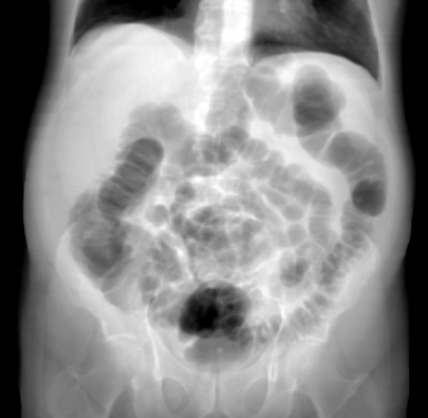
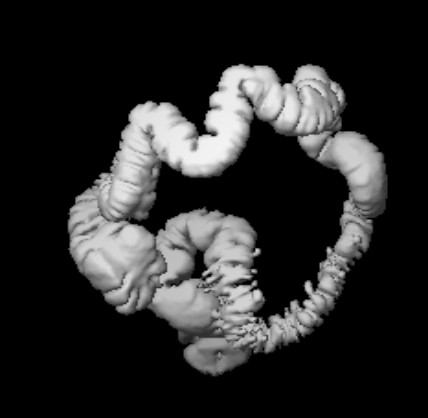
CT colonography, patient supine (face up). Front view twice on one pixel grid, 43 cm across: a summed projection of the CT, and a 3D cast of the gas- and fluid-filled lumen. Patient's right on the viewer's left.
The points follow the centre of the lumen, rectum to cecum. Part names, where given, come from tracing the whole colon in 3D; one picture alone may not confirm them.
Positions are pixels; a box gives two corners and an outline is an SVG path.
Rectum: (x=216, y=365) -> (x=210, y=335) -> (x=201, y=309) -> (x=212, y=303).
Upper rectum or lowest sigmoid colon: (x=212, y=303) -> (x=229, y=307) -> (x=206, y=315).
Sigmoid colon: (x=206, y=315) -> (x=186, y=305) -> (x=157, y=286) -> (x=165, y=250) -> (x=192, y=225) -> (x=228, y=233) -> (x=227, y=254) -> (x=229, y=288) -> (x=231, y=319) -> (x=249, y=338) -> (x=287, y=331) -> (x=317, y=310) -> (x=330, y=278) -> (x=346, y=250) -> (x=356, y=235).
Junction of the sigmoid and descending colon: (x=356, y=235) -> (x=358, y=209) -> (x=370, y=201) -> (x=370, y=196).
Descending colon: (x=370, y=196) -> (x=361, y=164) -> (x=339, y=151) -> (x=313, y=137) -> (x=312, y=102).
Left colic (splenic) flexure: (x=312, y=102) -> (x=311, y=94) -> (x=307, y=117).
Transverse colon: (x=307, y=117) -> (x=275, y=105) -> (x=247, y=83) -> (x=232, y=111) -> (x=226, y=146) -> (x=194, y=160) -> (x=172, y=135) -> (x=145, y=130) -> (x=136, y=169) -> (x=124, y=204) -> (x=117, y=195) -> (x=137, y=172) -> (x=141, y=166).
Right colic (hepatic) flexure: (x=141, y=166) -> (x=136, y=152) -> (x=129, y=169).
Ascending colon: (x=129, y=169) -> (x=107, y=188) -> (x=95, y=220) -> (x=96, y=239).
Cecum-ascending junction: (x=96, y=239) -> (x=103, y=255).
Cecum: (x=103, y=255) -> (x=127, y=278) -> (x=129, y=283).
The colon measures 177 cm along its middle. Gas 2,110 mL, fluid 70 mL. The largest share of the fluid, 30 mL, is in the ascending colon. The lumen is widest in the rectum (4.0 cm). The splenic flexure is 11 cm and the hepatic flexure 5 cm above the iliac crests.